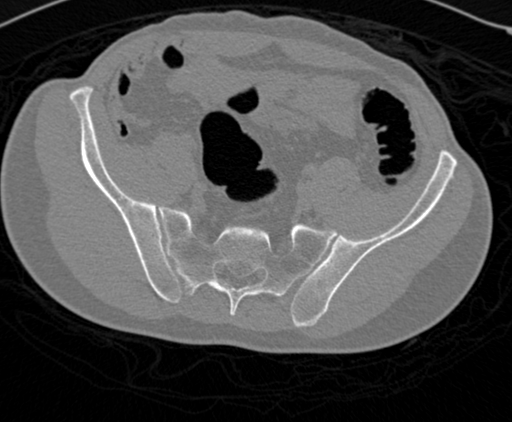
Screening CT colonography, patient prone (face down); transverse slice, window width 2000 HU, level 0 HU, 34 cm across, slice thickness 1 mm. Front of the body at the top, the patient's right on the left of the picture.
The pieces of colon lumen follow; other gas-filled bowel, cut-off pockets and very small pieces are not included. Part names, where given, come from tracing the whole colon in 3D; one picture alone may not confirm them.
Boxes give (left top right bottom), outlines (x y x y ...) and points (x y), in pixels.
Level: about 8 cm below the iliac crests. The open lumen of the colon shows in 2 places.
Sigmoid colon, near the midline, at outline (214 112 229 115 241 132 258 146 261 156 255 170 267 170 275 177 270 190 255 198 236 199 228 194 226 184 217 184 208 177 203 164 201 125 206 116): 3.5 cm wide, gas-filled, no fluid. Sigmoid colon, on the patient's left, at outline (375 89 388 93 402 103 407 111 409 129 413 133 409 141 414 144 414 148 408 154 413 159 401 172 384 174 380 171 381 161 392 157 389 153 380 153 380 149 385 148 387 144 379 143 377 138 388 126 369 122 363 114 364 106 369 100 368 94 373 95): 2.0 cm wide, no fluid.